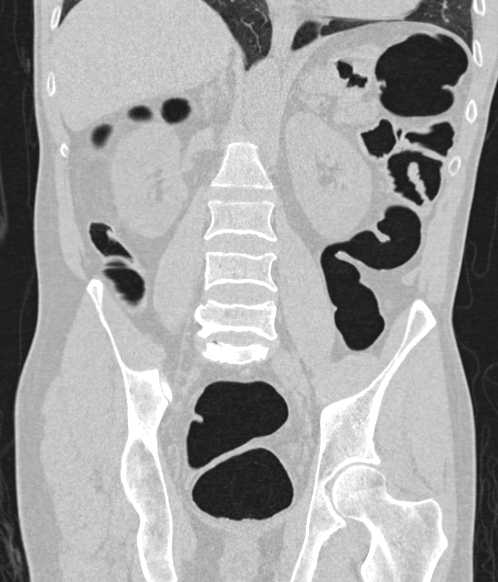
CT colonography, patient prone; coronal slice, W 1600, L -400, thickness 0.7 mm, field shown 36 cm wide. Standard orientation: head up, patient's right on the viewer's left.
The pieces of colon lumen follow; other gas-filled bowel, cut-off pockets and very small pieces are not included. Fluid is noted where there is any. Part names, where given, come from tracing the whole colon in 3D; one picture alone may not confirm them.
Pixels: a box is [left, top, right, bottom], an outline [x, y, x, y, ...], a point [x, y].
The open lumen of the colon shows in 8 places.
Hepatic flexure, on the patient's right, at [94, 127, 108, 143]: 0.8 cm wide. Cecum, on the patient's right, at outline [110, 269, 127, 269, 135, 272, 142, 281, 143, 289, 140, 297, 135, 300, 126, 298, 126, 294, 120, 291, 114, 279, 107, 274, 106, 271]: 1.7 cm wide. Hepatic flexure, on the patient's right, at [131, 107, 149, 117]: 0.7 cm wide. Transverse colon running into the hepatic flexure, on the patient's right, at [163, 99, 188, 121]: 1.5 cm wide. Rectum near the sigmoid colon, near the midline, at outline [219, 381, 240, 384, 261, 381, 271, 386, 285, 403, 286, 419, 271, 433, 253, 436, 194, 467, 189, 463, 187, 438, 191, 423, 204, 420, 195, 411, 196, 404, 205, 389]: 4.4 cm wide. Rectum, near the midline, at [193, 448, 292, 520]: 4.8 cm wide. Descending colon near the sigmoid colon, on the patient's left, at outline [396, 206, 411, 210, 420, 225, 418, 246, 407, 260, 393, 268, 377, 269, 345, 250, 333, 254, 355, 267, 358, 282, 372, 293, 383, 321, 382, 330, 370, 344, 353, 349, 336, 325, 338, 307, 328, 291, 322, 253, 364, 231, 372, 232, 381, 243, 390, 241, 378, 228, 378, 222, 386, 217, 389, 208]: 3.2 cm wide. Descending colon running into the left colic (splenic) flexure, on the patient's left, at [375, 34, 467, 115]: 4.5 cm wide.